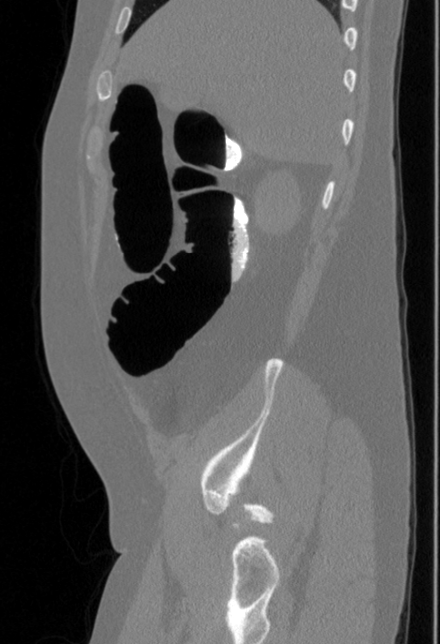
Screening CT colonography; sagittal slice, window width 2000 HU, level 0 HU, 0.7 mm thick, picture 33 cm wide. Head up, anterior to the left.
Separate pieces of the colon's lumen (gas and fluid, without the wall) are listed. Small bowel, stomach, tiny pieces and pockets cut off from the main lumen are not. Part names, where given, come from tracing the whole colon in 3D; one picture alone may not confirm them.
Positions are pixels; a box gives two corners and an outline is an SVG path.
Position: supine (lying on the back), as the fluid layers on the posterior side.
The plane lies 11 cm right of the midline. 4 separate pieces of colon lumen.
Ascending colon near the cecum at outline M208 191L224 192L241 201L248 218L245 267L214 312L170 359L145 373H129L109 345V325L118 320L112 314L113 306L118 299L125 304L130 302L123 290L135 282L148 280L152 275L164 284L165 280L156 272L164 264L175 271L171 259L180 252L194 251L195 243L186 241L189 219L179 200Z: 5.0 cm wide, fluid fills about 10%, contrast-tagged, about 600 HU, up to 19 mm deep, fluid at x1=223 y1=195 x2=248 y2=288. Transverse colon at x1=110 y1=85 x2=171 y2=271: 4.2 cm wide, gas only. Ascending colon near the right colic (hepatic) flexure at x1=173 y1=167 x2=214 y2=190: 1.6 cm wide, gas-filled, no fluid. Right colic (hepatic) flexure at x1=175 y1=113 x2=241 y2=169: 3.6 cm wide, about 20% fluid, tagged (1100 HU), up to 19 mm deep, fluid at x1=216 y1=134 x2=241 y2=168.